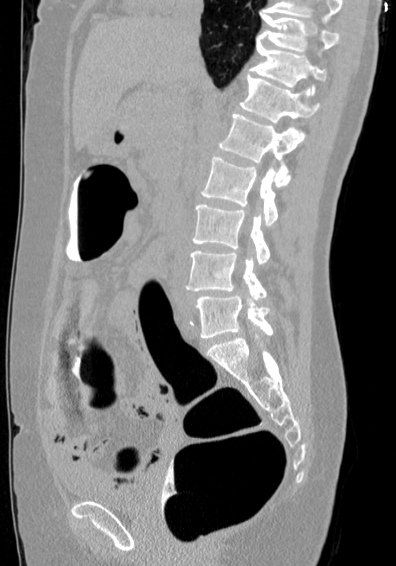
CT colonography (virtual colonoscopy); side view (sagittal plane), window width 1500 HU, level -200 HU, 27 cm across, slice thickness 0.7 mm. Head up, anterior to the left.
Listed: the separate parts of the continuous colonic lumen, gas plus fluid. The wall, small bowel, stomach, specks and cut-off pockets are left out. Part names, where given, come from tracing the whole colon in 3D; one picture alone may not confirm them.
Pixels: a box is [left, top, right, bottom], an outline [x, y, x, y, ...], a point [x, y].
Position: prone, as the fluid layers on the front side.
The plane lies in the midline. The open lumen of the colon shows in 6 places.
Transverse colon at [66, 165, 137, 260]: 3.8 cm wide, about 15% fluid, tagged (660 HU), up to 11 mm deep, fluid at [66, 179, 81, 260]. Transverse colon at outline [93, 346, 104, 351, 112, 365, 111, 387, 114, 398, 110, 404, 99, 407, 92, 404, 97, 392, 96, 388, 86, 380, 77, 378, 73, 372, 77, 358, 82, 360, 85, 357, 84, 355, 88, 355]: 2.1 cm wide, about 10% fluid, tagged (540 HU), up to 6 mm deep, fluid at [73, 358, 81, 378]. Sigmoid colon at [118, 449, 136, 470]: 1.1 cm wide, gas only. Sigmoid colon at outline [152, 281, 163, 291, 182, 340, 210, 363, 216, 376, 213, 386, 184, 404, 178, 401, 173, 387, 154, 361, 142, 328, 140, 295, 144, 286]: 2.9 cm wide, gas only. Rectum at [162, 431, 285, 540]: 5.8 cm wide, a little fluid, tagged (470 HU), fluid at [162, 460, 177, 501]. Rectosigmoid region at [184, 388, 260, 437]: 2.9 cm wide, filled with gas.